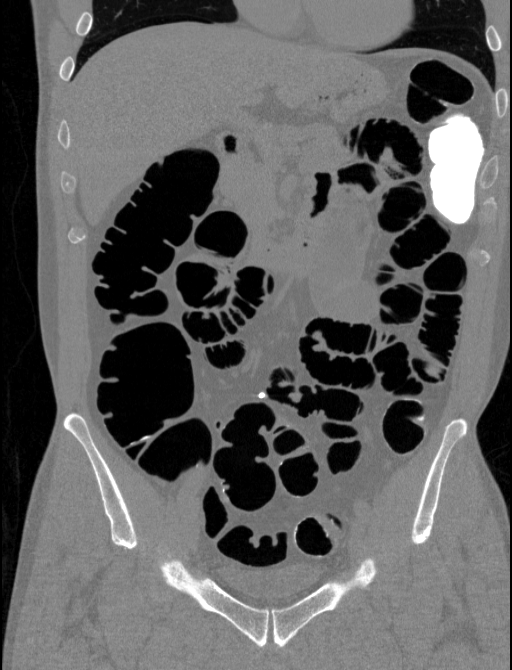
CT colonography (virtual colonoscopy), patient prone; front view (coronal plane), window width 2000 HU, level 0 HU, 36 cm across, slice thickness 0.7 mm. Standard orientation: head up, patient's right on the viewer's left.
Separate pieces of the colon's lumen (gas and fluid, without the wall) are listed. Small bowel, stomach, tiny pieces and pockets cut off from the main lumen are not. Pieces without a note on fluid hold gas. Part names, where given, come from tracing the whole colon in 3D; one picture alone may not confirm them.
Boxes give (left top right bottom), outlines (x y x y ...) and points (x y), in pixels.
The open lumen of the colon shows in 11 places.
Transverse colon near the right colic (hepatic) flexure, on the patient's right, at outline (181 150 216 158 211 200 201 214 188 215 191 228 182 243 162 239 173 250 165 269 140 267 155 277 154 285 129 298 159 291 165 309 155 315 127 312 114 321 111 314 121 311 99 302 95 288 110 286 101 282 104 276 93 262 106 252 102 243 113 244 108 229 127 233 115 225 116 216 128 203 137 205 131 198 136 190 143 192 141 183 152 187 144 179 147 171): 4.1 cm wide. Cecum near the ascending colon, on the patient's right, at (98 322 193 446): 5.2 cm wide. Cecum, on the patient's right, at (127 443 144 458): 0.7 cm wide. Cecum, on the patient's right, at outline (191 419 200 420 209 432 210 451 207 462 199 458 194 464 183 468 172 480 145 470 139 460 151 443 169 428): 3.0 cm wide. Sigmoid colon, near the midline, at (214 403 274 509): 3.1 cm wide. Sigmoid colon, near the midline, at (274 431 303 454): 1.4 cm wide. Sigmoid colon, near the midline, at (279 454 317 495): 2.2 cm wide. Sigmoid colon, on the patient's left, at (297 518 330 554): 1.9 cm wide, gas-filled; some tagged residue lies along the wall. Sigmoid-descending junction, on the patient's left, at (383 401 422 453): 2.2 cm wide, gas-filled; some tagged residue lies along the wall. Splenic flexure, on the patient's left, at outline (435 60 465 77 471 85 471 95 461 103 432 96 432 99 444 107 443 110 425 121 416 120 408 110 409 87 418 87 411 79 411 73 418 64): 2.4 cm wide. Descending colon near the splenic flexure, on the patient's left, at (429 113 483 222): 3.6 cm wide, fluid-filled, almost no gas, tagged (1890 HU).